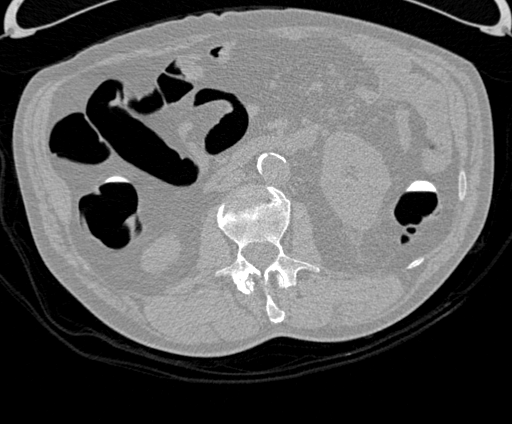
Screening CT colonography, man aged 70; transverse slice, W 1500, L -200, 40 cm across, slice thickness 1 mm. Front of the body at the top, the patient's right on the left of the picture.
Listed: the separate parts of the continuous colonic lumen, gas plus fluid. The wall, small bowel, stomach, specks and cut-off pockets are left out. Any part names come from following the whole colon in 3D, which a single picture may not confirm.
Positions are pixels; a box gives two corners and an outline is an SVG path.
Position: prone, as the fluid layers on the front side.
The slice lies about 6 cm above the top of the iliac crests. The open lumen of the colon shows in 2 places.
1. Ascending colon, on the patient's right: x1=79 y1=183 x2=137 y2=247; 3.0 cm wide; gas, with bright residue at its wall.
2. Descending colon, on the patient's left: x1=395 y1=181 x2=436 y2=224; 2.5 cm wide; about 25% fluid, tagged bright, near 990 HU, up to 10 mm deep, fluid at x1=406 y1=181 x2=436 y2=193.